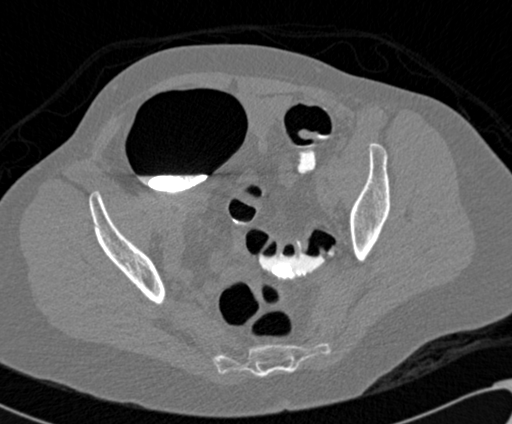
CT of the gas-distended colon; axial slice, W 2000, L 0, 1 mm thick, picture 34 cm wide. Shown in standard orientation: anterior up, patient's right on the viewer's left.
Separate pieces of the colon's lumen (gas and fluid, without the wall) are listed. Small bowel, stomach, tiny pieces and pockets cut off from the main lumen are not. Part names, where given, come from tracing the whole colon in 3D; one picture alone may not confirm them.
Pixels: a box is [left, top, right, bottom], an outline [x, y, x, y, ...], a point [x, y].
The fluid lies against the back wall of the bowel, so the patient is supine (face up).
The slice lies about 10 cm below the iliac crests. The open lumen of the colon shows in 8 places.
Cecum, on the patient's right, at [126, 89, 246, 193]: 6.2 cm wide, fluid fills about 10%, contrast-tagged, about 1810 HU, up to 14 mm deep, fluid at [139, 172, 206, 193]. Sigmoid colon, near the midline, at [220, 284, 257, 324]: 2.3 cm wide, filled with gas. Sigmoid colon, near the midline, at [229, 200, 254, 219]: 1.0 cm wide, gas only. Sigmoid colon, near the midline, at [247, 230, 267, 253]: 1.1 cm wide, gas only. Rectosigmoid region, near the midline, at [253, 312, 289, 334]: 1.4 cm wide, gas-filled, no fluid. Sigmoid colon, near the midline, at outline [315, 230, 329, 235, 333, 238, 334, 243, 327, 249, 322, 245, 317, 246, 317, 255, 321, 255, 323, 261, 311, 272, 304, 275, 296, 274, 293, 278, 284, 279, 261, 266, 257, 257, 259, 255, 264, 256, 265, 251, 274, 243, 274, 254, 278, 257, 280, 253, 283, 255, 286, 246, 290, 245, 293, 249, 292, 256, 298, 258, 300, 253, 306, 255, 310, 238]: 1.6 cm wide, about 70% fluid, tagged (890 HU), up to 18 mm deep, fluid at [257, 253, 323, 279]. Sigmoid colon, near the midline, at [263, 287, 276, 301]: 0.8 cm wide, gas only. Sigmoid colon, near the midline, at outline [299, 104, 307, 107, 314, 106, 320, 108, 329, 119, 329, 132, 321, 133, 318, 130, 310, 130, 303, 127, 297, 130, 297, 136, 305, 141, 311, 140, 311, 142, 304, 144, 294, 142, 287, 130, 285, 116, 292, 107]: 1.6 cm wide, gas-filled; some tagged residue lies along the wall.
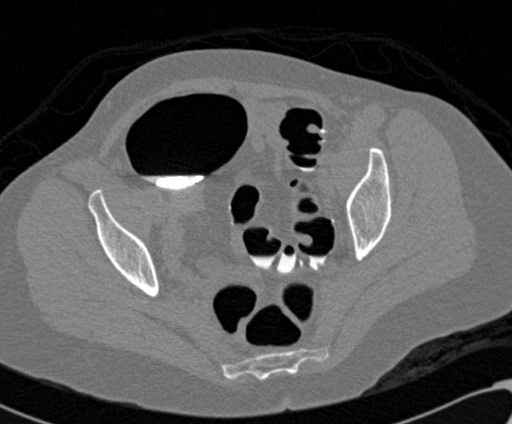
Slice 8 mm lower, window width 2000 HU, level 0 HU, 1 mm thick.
10 separate pieces of colon lumen.
Cecum, on the patient's right, at [126, 94, 246, 191]: 5.7 cm wide, about 10% fluid, tagged bright, near 1580 HU, up to 13 mm deep, fluid at [142, 173, 203, 191]. Sigmoid colon near the rectum, on the patient's right, at [214, 287, 255, 332]: 2.1 cm wide, gas only. Sigmoid colon, near the midline, at [231, 186, 258, 222]: 1.5 cm wide, gas only. Sigmoid colon, near the midline, at [243, 229, 279, 268]: 1.7 cm wide, fluid fills about 30%, tagged bright, near 800 HU, up to 11 mm deep, fluid at [249, 253, 275, 268]. Rectosigmoid region, near the midline, at [247, 306, 299, 344]: 2.3 cm wide, gas only. Sigmoid colon, near the midline, at [277, 246, 295, 273]: 1.0 cm wide, 85% of it is fluid, contrast-tagged, about 950 HU, up to 14 mm deep, fluid at [277, 253, 295, 273]. Sigmoid colon, near the midline, at [280, 109, 321, 166]: 1.6 cm wide, gas-filled; some tagged residue lies along the wall. Rectum, near the midline, at [284, 286, 311, 319]: 1.6 cm wide, gas only. Sigmoid colon, on the patient's left, at outline [318, 218, 329, 220, 332, 227, 333, 239, 331, 247, 326, 252, 323, 263, 314, 269, 309, 263, 307, 253, 299, 246, 300, 244, 306, 248, 310, 247, 313, 244, 313, 238, 308, 233, 296, 230, 295, 227, 298, 223, 310, 223]: 1.5 cm wide, fluid fills about 20%, tagged (790 HU), up to 11 mm deep, fluid at [307, 253, 326, 269]. Sigmoid colon, near the midline, at [299, 199, 316, 211]: 0.8 cm wide, no fluid.
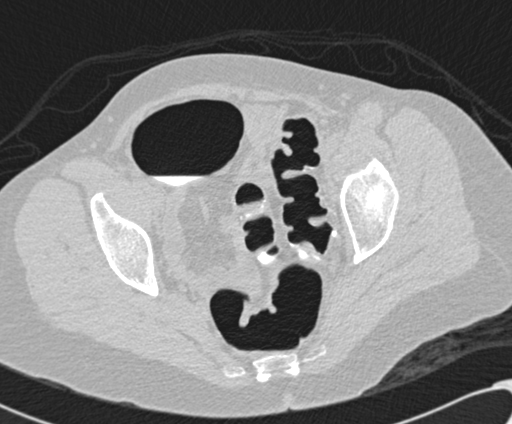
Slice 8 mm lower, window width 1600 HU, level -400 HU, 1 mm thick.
The open lumen of the colon shows in 5 places.
Cecum, on the patient's right, at [132, 100, 242, 185]: 5.1 cm wide, about 5% fluid, tagged bright, near 650 HU, up to 8 mm deep, fluid at [150, 174, 205, 185]. Rectum near the sigmoid colon, across the midline, at outline [293, 266, 311, 270, 320, 279, 316, 318, 309, 332, 301, 335, 294, 346, 264, 349, 257, 358, 255, 348, 239, 348, 228, 342, 211, 311, 213, 296, 223, 290, 245, 296, 237, 322, 244, 328, 251, 316, 261, 311, 276, 313, 272, 297, 279, 286, 279, 276]: 2.9 cm wide, a little fluid, up to 7 mm deep, fluid at [256, 349, 263, 358]. Sigmoid colon, near the midline, at [236, 184, 262, 203]: 1.1 cm wide, no fluid. Sigmoid colon, near the midline, at [244, 218, 273, 250]: 1.5 cm wide, filled with gas. Sigmoid colon, near the midline, at outline [300, 119, 307, 120, 313, 127, 317, 143, 312, 151, 317, 154, 318, 162, 315, 165, 305, 163, 301, 169, 286, 168, 280, 177, 292, 180, 308, 175, 314, 179, 317, 190, 313, 195, 326, 211, 310, 215, 306, 220, 315, 228, 325, 223, 330, 227, 322, 252, 309, 240, 289, 240, 288, 234, 294, 227, 284, 221, 284, 206, 295, 199, 292, 195, 280, 193, 272, 165, 276, 151, 280, 150, 287, 157, 292, 155, 290, 145, 282, 139, 289, 139, 294, 133, 285, 130, 284, 125, 287, 120]: 1.6 cm wide, filled with gas.